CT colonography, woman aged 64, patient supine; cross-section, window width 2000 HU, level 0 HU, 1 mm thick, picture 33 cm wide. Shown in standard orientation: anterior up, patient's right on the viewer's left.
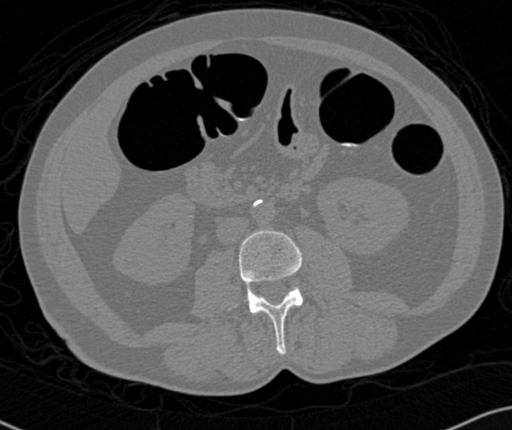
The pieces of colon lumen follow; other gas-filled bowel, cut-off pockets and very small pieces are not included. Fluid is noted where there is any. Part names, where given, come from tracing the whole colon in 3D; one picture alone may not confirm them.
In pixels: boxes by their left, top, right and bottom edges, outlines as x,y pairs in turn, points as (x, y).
Level: about 4 cm above the top of the iliac crests. Colon lumen: 4 pieces.
1. Colonic loop, on the patient's right: outline (225,54,251,57,265,71,263,94,250,108,250,114,238,116,229,100,214,95,213,100,236,122,233,132,225,134,216,126,217,135,211,137,198,113,195,120,204,142,196,155,165,169,152,170,134,164,118,138,121,119,134,91,143,83,152,87,151,79,155,76,167,81,166,73,180,70,187,71,194,87,202,90,203,84,192,70,193,61,205,56,208,68,210,55); 5.0 cm wide.
2. Colonic loop, on the patient's left: (l=320, t=74, r=393, b=146); 3.9 cm wide; under 5% fluid, tagged (400 HU), up to 3 mm deep, fluid at (l=341, t=142, r=357, b=146).
3. Colonic loop, on the patient's left: outline (339,69,347,69,348,73,335,86,323,95,321,95,321,85,325,77,331,72); 0.9 cm wide.
4. Colonic loop, on the patient's left: (l=393, t=125, r=442, b=173); 3.1 cm wide.